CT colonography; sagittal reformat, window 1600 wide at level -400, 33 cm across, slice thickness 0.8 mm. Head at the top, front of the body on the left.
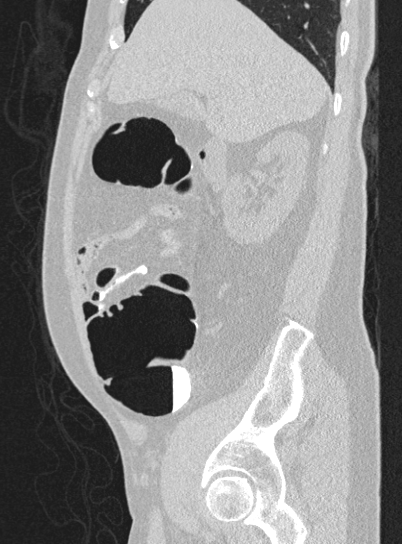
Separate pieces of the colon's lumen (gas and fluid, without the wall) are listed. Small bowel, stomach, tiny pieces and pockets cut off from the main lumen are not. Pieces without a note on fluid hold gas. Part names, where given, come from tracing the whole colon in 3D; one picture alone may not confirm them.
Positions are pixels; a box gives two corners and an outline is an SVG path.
Patient supine (lying on the back): fluid settles along the posterior wall.
The plane lies 8 cm right of the midline. Colon lumen: 4 pieces.
1. Cecum near the ascending colon: x1=87 y1=285 x2=195 y2=415; 5.3 cm wide; about 5% fluid, tagged (1070 HU), up to 17 mm deep, fluid at x1=171 y1=366 x2=190 y2=412.
2. Transverse colon running into the right colic (hepatic) flexure: x1=93 y1=117 x2=189 y2=186; 4.6 cm wide.
3. Ascending colon: outline M167 274L176 275L183 279L187 284V288L183 290L162 282L161 278Z; 1.0 cm wide.
4. Ascending colon near the right colic (hepatic) flexure: x1=177 y1=180 x2=189 y2=190; 0.7 cm wide.